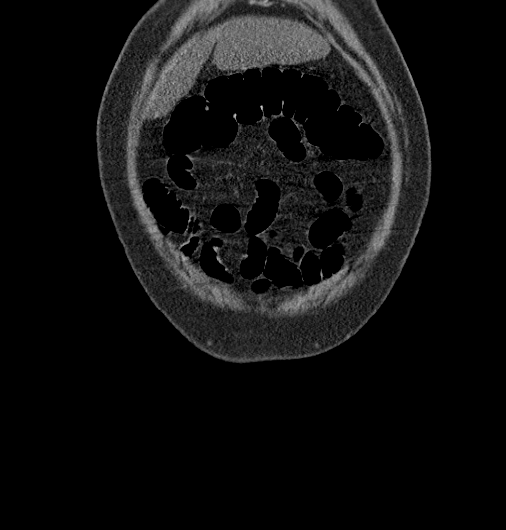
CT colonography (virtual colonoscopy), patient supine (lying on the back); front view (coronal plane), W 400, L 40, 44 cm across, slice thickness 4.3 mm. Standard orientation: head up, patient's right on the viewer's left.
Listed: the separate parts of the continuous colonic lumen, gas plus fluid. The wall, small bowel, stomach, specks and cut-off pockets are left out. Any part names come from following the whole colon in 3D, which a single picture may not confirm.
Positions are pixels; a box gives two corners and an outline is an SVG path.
Colon lumen: one piece.
1. Transverse colon, across the midline: outline M267 69L298 74L300 81L316 79L325 87L323 96L333 91L334 112L347 106L359 116L356 127L364 125L378 138L377 154L370 150L362 159L324 152L308 138L310 116L297 118L296 105L286 114L283 97L279 111L269 115L260 102V116L252 122L239 121L233 111V138L221 145L212 140L204 145L200 138L193 149L173 150L165 129L182 102L202 98L208 114L212 102L206 89L216 79L228 82L239 75L244 82L250 71L262 79Z; 3.5 cm wide; gas only.